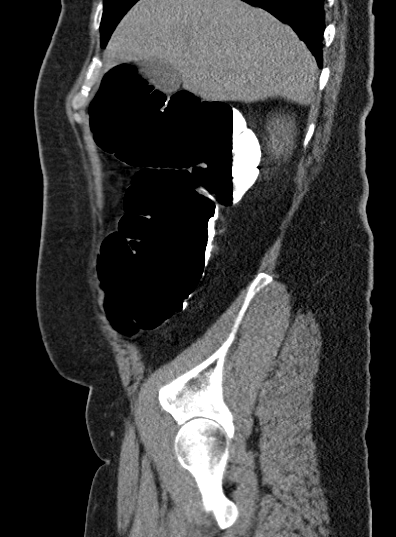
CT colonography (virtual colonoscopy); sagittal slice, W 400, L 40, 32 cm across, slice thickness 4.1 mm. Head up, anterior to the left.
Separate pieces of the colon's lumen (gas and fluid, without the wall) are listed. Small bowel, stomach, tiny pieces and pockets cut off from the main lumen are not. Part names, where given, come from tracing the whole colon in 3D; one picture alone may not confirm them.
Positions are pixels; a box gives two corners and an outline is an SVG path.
The fluid lies against the posterior wall of the bowel, so the patient is supine (lying on the back).
The plane lies 9 cm right of the midline. The open lumen of the colon shows in 2 places.
Stretch from the transverse colon to the ascending colon at outline M119 66L131 67L144 82L143 87L152 88L148 96L155 91L164 96L157 108L161 113L171 97L181 92L198 100L196 112L203 102L207 112L212 102L237 110L254 134L260 152L257 174L237 201L226 203L224 196L197 179L193 170L205 171L209 167L205 160L188 166L131 164L116 156V148L109 151L97 142L90 120L92 104L105 76Z: 5.3 cm wide, fluid fills about 15%, tagged bright, near 800 HU, up to 25 mm deep, fluid at x1=230 y1=107 x2=260 y2=202. Ascending colon near the cecum at x1=99 y1=170 x2=218 y2=332: 5.7 cm wide, under 5% fluid, tagged (1010 HU), fluid at x1=204 y1=209 x2=218 y2=262.